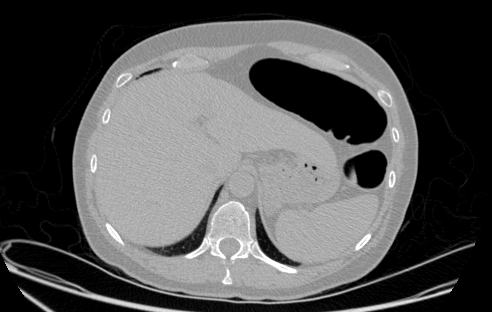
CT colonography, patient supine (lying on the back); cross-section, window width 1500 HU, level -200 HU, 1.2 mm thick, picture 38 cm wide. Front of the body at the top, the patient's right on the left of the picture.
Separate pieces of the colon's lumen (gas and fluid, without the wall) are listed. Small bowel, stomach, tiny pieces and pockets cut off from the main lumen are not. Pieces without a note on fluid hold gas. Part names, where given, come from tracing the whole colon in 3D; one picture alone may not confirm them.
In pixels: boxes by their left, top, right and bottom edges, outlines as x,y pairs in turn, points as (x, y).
Level: about 17 cm above the top of the iliac crests. Colon lumen: 2 pieces.
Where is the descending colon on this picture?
On the patient's left, (l=345, t=151, r=386, b=187), 2.3 cm wide.
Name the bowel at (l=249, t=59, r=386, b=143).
Transverse colon near the left colic (splenic) flexure, 4.0 cm wide.